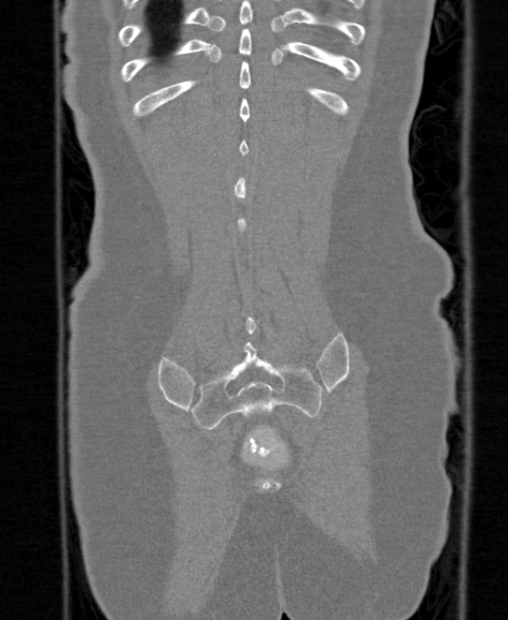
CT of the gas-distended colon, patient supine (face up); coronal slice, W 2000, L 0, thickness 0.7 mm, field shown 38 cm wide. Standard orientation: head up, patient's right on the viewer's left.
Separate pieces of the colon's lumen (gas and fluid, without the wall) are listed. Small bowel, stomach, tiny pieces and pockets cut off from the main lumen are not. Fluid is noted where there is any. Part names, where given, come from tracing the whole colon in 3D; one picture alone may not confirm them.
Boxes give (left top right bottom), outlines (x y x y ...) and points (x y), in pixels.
The open lumen of the colon shows in one place.
1. Rectum near the sigmoid colon, near the midline: (238 423 292 473); 3.0 cm wide; fluid-filled, almost no gas, tagged (270 HU).